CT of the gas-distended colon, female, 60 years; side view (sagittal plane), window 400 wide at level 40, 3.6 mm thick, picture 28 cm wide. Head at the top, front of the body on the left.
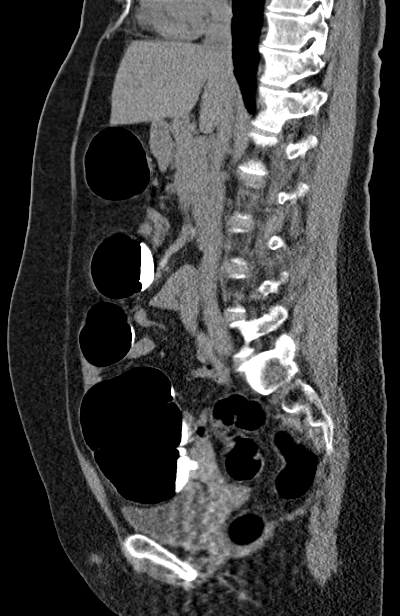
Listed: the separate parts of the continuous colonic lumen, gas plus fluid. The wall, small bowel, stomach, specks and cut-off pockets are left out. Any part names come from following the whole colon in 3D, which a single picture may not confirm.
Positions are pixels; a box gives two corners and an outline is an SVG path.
The fluid lies against the back wall of the bowel, so the patient is supine.
The plane lies 1 cm right of the midline. 8 separate pieces of colon lumen.
1. Loop of colon: x1=81 y1=304 x2=135 y2=365; 3.1 cm wide; 5% of it is fluid, tagged (370 HU), up to 4 mm deep, fluid at x1=130 y1=329 x2=135 y2=347.
2. Loop of colon: x1=81 y1=367 x2=180 y2=501; 5.1 cm wide; gas-filled; some tagged residue lies along the wall.
3. Loop of colon: x1=86 y1=128 x2=147 y2=197; 4.2 cm wide; no fluid.
4. Loop of colon: x1=92 y1=240 x2=153 y2=296; 3.6 cm wide; 20% of it is fluid, contrast-tagged, about 1550 HU, up to 11 mm deep, fluid at x1=138 y1=243 x2=153 y2=290.
5. Loop of colon: outline M232 396H239L246 403L254 402L256 404L262 414V420L256 427L247 428L238 425L240 416L234 411L230 414L229 422H226L218 415L217 405L221 401L230 399Z; 1.6 cm wide; no fluid.
6. Loop of colon: x1=227 y1=440 x2=258 y2=478; 1.7 cm wide; gas only.
7. Rectum: x1=234 y1=518 x2=257 y2=538; 1.4 cm wide; gas-filled, no fluid.
8. Loop of colon: x1=278 y1=449 x2=313 y2=497; 1.9 cm wide; gas only.